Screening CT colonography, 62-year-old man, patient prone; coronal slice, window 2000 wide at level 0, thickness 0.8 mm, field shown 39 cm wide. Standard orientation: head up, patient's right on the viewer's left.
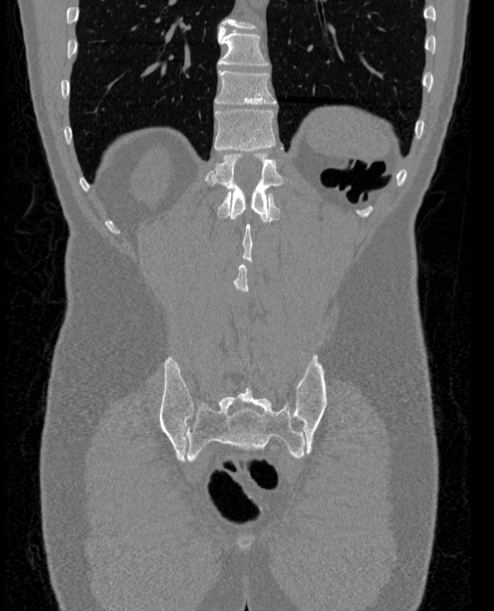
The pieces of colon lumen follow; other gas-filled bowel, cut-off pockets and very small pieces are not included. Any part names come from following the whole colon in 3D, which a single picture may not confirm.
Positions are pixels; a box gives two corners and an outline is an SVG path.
Colon lumen: 3 pieces.
Colonic loop, near the midline, at outline M216 472H224L240 487L242 493L258 510L255 516L243 521H237L223 515L215 504L209 489L212 475Z: 2.3 cm wide, gas only. Colonic loop, near the midline, at x1=250 y1=462 x2=276 y2=488: 1.6 cm wide, no fluid. Colonic loop, on the patient's left, at outline M357 161L365 165V170L375 162H383L384 171L380 176L388 178L384 185L361 191L357 201L352 202L347 196V192L352 187L351 184H347L341 189L338 183L334 186H327L322 182L321 175L328 169L351 170Z: 1.7 cm wide, gas only.